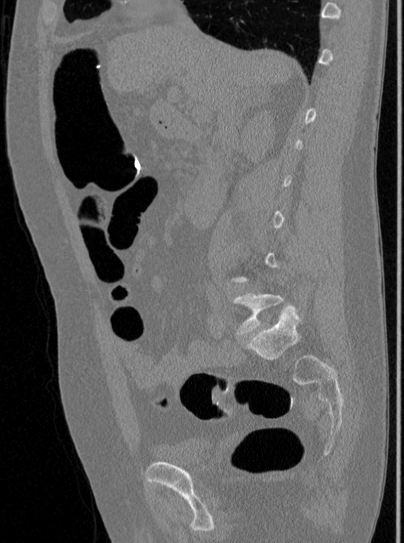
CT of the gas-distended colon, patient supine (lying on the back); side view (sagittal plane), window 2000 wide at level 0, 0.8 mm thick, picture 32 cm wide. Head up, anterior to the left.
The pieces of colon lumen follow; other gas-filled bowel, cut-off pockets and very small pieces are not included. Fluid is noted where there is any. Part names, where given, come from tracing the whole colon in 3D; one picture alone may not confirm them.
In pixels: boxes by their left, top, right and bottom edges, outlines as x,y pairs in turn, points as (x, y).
The plane lies 3 cm right of the midline. Colon lumen: 4 pieces.
1. Transverse colon: outline (77,49,94,53,107,113,122,140,120,153,136,158,140,166,139,173,117,190,103,189,94,181,78,188,65,174,59,159,55,74,64,56); 5.0 cm wide; under 5% fluid, tagged bright, near 2120 HU, up to 5 mm deep, fluid at (l=134, t=158, r=140, b=174).
2. Sigmoid colon: (l=180, t=374, r=221, b=418); 2.4 cm wide.
3. Rectum: (l=232, t=428, r=302, b=471); 3.2 cm wide.
4. Rectosigmoid region: (l=235, t=381, r=293, b=417); 2.5 cm wide.